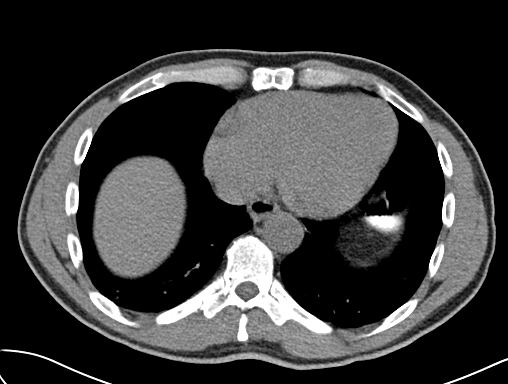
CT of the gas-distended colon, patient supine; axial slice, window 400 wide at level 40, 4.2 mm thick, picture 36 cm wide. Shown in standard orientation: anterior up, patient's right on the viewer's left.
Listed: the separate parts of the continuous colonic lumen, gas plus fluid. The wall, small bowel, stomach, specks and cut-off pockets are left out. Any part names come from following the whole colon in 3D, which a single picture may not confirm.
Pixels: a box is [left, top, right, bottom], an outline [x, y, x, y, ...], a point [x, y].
Height: about 20 cm above the iliac crests. One piece of colon lumen.
Left colic (splenic) flexure, on the patient's left, at [389, 192, 404, 205]: 0.8 cm wide, gas only.